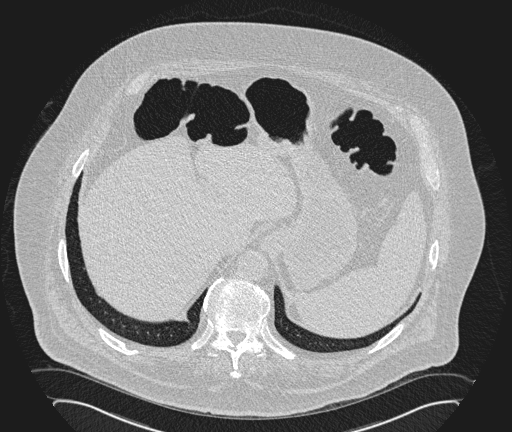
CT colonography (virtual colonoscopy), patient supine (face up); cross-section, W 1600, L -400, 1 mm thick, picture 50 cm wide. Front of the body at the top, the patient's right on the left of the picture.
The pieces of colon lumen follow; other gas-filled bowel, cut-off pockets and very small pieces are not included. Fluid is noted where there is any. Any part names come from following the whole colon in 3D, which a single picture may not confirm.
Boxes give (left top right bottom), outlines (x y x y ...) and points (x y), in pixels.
Height: about 19 cm above the iliac crests. 2 separate pieces of colon lumen.
1. Colonic loop, on the patient's right: (134 78 249 145); 4.5 cm wide.
2. Colonic loop, on the patient's left: outline (348 110 351 110 348 117 351 122 359 111 370 112 371 118 382 125 381 135 392 140 395 158 385 162 386 165 391 165 389 172 378 173 365 161 357 168 358 162 355 159 352 162 350 156 360 148 355 145 343 151 341 146 333 141 332 134 339 126 336 123 332 125); 3.0 cm wide.